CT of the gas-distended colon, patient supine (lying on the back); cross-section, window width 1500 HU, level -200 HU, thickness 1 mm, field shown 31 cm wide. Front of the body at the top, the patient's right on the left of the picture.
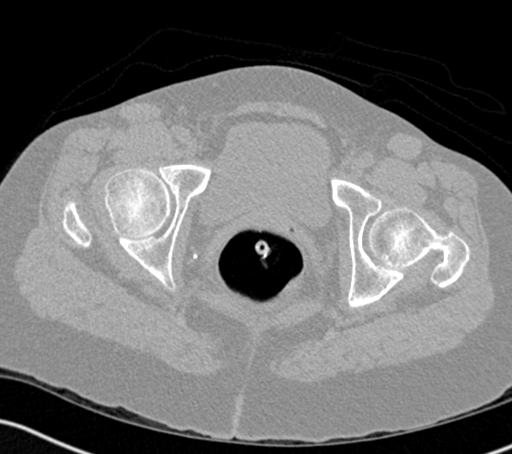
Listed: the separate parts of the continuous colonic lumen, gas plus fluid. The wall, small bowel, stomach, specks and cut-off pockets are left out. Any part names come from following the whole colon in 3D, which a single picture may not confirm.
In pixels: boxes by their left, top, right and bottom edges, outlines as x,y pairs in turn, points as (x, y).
Level: about 14 cm below the top of the iliac crests. Colon lumen: one piece.
| Part | Side | Place | Width | Content |
| --- | --- | --- | --- | --- |
| rectum | near the midline | (l=219, t=231, r=302, b=299) | 3.9 cm | no fluid |